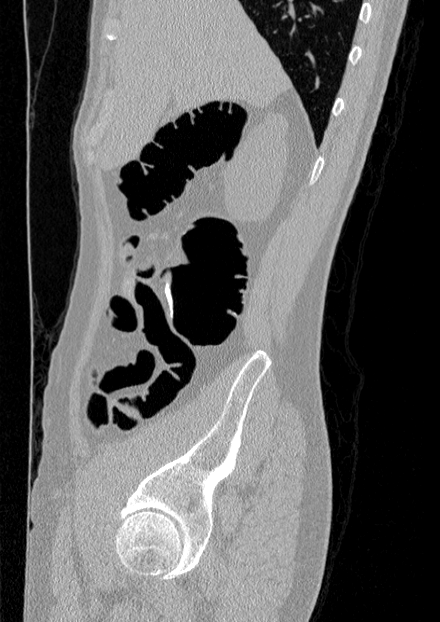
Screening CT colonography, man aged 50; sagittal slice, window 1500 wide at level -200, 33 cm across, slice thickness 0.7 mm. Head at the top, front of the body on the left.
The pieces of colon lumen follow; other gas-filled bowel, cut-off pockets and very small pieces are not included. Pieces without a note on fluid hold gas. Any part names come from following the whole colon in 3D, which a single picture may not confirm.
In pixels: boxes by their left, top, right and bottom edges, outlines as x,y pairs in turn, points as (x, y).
Patient prone (lying on the front): fluid settles along the front wall.
The plane lies 8 cm right of the midline. The open lumen of the colon shows in 2 places.
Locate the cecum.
(l=164, t=218, r=246, b=345), 4.6 cm wide, a little fluid, tagged (830 HU), up to 7 mm deep, fluid at (l=164, t=281, r=173, b=316).
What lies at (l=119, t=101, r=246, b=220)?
Transverse colon running into the right colic (hepatic) flexure, 3.2 cm wide.